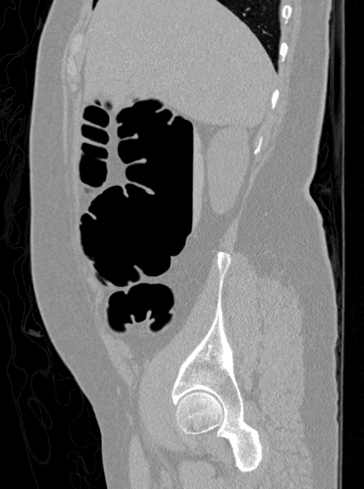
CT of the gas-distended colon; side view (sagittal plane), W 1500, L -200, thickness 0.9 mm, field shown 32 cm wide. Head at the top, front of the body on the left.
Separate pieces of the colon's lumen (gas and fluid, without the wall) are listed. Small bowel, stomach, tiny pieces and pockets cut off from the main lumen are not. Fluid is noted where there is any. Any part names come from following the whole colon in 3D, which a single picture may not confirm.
In pixels: boxes by their left, top, right and bottom edges, outlines as x,y pairs in turn, points as (x, y).
Patient supine (lying on the back): fluid settles along the back wall.
The plane lies 9 cm right of the midline. 5 separate pieces of colon lumen.
1. Ascending colon near the cecum: outline (148,100,161,104,155,113,165,109,170,112,167,125,181,117,198,133,203,174,198,191,199,216,182,248,169,256,167,269,148,275,133,264,138,279,116,285,99,275,95,261,85,253,81,218,87,214,95,220,97,217,89,210,92,201,114,186,120,187,126,198,127,184,155,194,150,187,126,175,126,168,144,164,147,158,126,163,118,153,121,141,137,139,139,135,135,132,119,137,118,127,123,123,117,121,117,116,123,109); 6.3 cm wide; 5% of it is fluid, near 110 HU, up to 11 mm deep, fluid at (l=192, t=130, r=203, b=228).
2. Transverse colon near the hepatic flexure: (l=80, t=143, r=107, b=186); 2.3 cm wide.
3. Transverse colon near the hepatic flexure: outline (83,125,103,130,108,138,106,143,102,143,84,136,82,134); 1.1 cm wide.
4. Transverse colon running into the hepatic flexure: (l=83, t=106, r=108, b=126); 1.5 cm wide.
5. Sigmoid colon: (l=108, t=283, r=173, b=330); 2.5 cm wide.